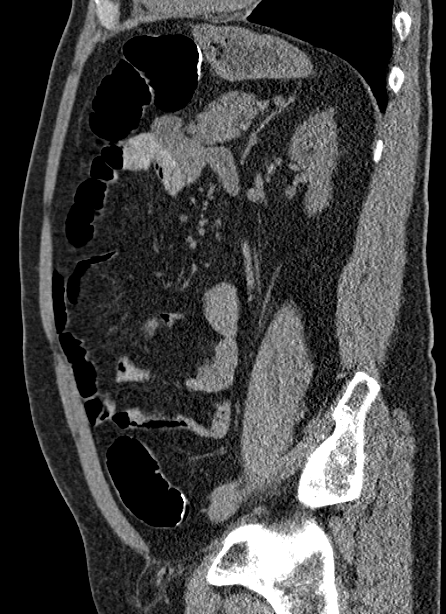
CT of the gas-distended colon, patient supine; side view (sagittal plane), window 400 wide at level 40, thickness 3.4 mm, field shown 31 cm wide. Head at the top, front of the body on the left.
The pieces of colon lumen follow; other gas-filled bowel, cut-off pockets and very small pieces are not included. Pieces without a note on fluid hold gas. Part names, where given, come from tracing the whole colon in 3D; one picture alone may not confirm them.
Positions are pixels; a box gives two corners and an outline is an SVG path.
The plane lies 6 cm left of the midline. Colon lumen: 3 pieces.
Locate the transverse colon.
Outline M123 62L142 79L148 98L146 103L139 106L140 113L132 126L116 138H106L94 130L92 117H104L95 110L94 102L99 97L98 91L105 79L113 76Z, 2.9 cm wide.
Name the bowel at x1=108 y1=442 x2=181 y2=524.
Sigmoid colon, 2.8 cm wide, gas, with bright residue at its wall.
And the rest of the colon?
Left colic (splenic) flexure, outline M145 36L146 43L149 39L181 36L192 42L193 47L200 48L199 77L195 79L191 95L175 109H165L159 105L161 91L153 84L156 78L149 74L143 63L137 67L124 52L129 41Z, 3.4 cm wide, 5% of it is fluid, tagged (350 HU), up to 5 mm deep, fluid at x1=195 y1=48 x2=201 y2=77.